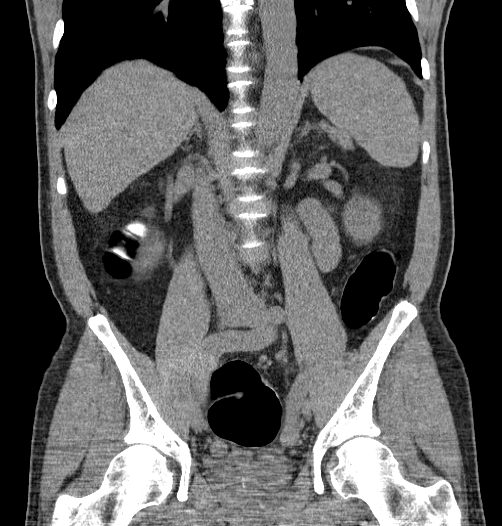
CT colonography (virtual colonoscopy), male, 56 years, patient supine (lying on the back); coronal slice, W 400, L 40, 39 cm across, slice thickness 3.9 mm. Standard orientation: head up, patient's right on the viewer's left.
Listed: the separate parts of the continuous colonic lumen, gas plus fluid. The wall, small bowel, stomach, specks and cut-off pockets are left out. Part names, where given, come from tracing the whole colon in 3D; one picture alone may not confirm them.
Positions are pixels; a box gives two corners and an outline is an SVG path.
3 separate pieces of colon lumen.
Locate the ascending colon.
On the patient's right, x1=109 y1=259 x2=124 y2=272, 0.8 cm wide, gas only.
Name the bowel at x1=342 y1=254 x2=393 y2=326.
Descending colon near the sigmoid colon, 2.8 cm wide, gas-filled, no fluid.
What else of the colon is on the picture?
Sigmoid colon near the rectum, near the midline, x1=209 y1=362 x2=279 y2=445, 3.8 cm wide, no fluid.